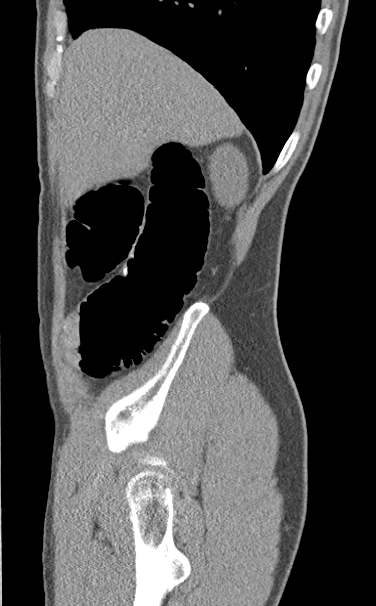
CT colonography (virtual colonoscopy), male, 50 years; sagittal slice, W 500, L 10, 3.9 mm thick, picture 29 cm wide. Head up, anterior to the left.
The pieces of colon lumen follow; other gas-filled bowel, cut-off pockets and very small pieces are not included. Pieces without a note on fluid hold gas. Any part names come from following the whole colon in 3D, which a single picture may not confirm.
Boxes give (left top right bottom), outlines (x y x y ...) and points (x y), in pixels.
The fluid lies against the anterior wall of the bowel, so the patient is prone (face down).
The plane lies 10 cm right of the midline. The open lumen of the colon shows in 2 places.
Stretch from the ascending colon to the cecum at outline (170 144 189 153 203 180 203 186 190 187 207 202 200 266 180 307 170 320 159 321 164 330 151 333 158 339 138 351 139 359 130 356 127 365 121 356 112 369 89 373 67 356 63 326 76 305 88 304 101 287 129 274 148 208 156 203 151 190 162 185 152 179 159 165 153 157): 5.5 cm wide, about 5% fluid, untagged (80 HU), up to 18 mm deep, fluid at (63 304 85 368). Transverse colon at (67 185 142 279): 4.1 cm wide.